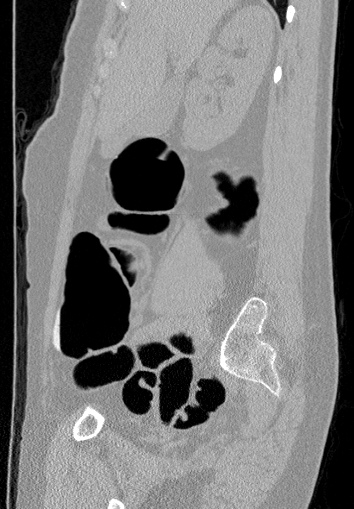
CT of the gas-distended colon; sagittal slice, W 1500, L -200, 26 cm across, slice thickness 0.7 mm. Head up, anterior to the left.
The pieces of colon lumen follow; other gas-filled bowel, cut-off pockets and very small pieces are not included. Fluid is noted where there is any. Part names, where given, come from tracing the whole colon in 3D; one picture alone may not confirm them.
Pixels: a box is [left, top, right, bottom], an outline [x, y, x, y, ...], a point [x, y].
The fluid lies against the anterior wall of the bowel, so the patient is prone (lying on the front).
The plane lies 5 cm right of the midline. The open lumen of the colon shows in 3 places.
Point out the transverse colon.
[110, 138, 183, 210], 4.1 cm wide.
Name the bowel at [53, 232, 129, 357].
Cecum, 4.8 cm wide, about 5% fluid, contrast-tagged, about 400 HU, up to 7 mm deep, fluid at [53, 311, 61, 350].
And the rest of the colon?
Ascending colon near the right colic (hepatic) flexure, outline [221, 173, 227, 177, 230, 184, 235, 188, 245, 179, 253, 181, 253, 190, 257, 197, 255, 211, 237, 229, 231, 227, 214, 228, 208, 221, 210, 217, 219, 214, 230, 204, 225, 194, 219, 189, 222, 182, 215, 177], 2.0 cm wide.